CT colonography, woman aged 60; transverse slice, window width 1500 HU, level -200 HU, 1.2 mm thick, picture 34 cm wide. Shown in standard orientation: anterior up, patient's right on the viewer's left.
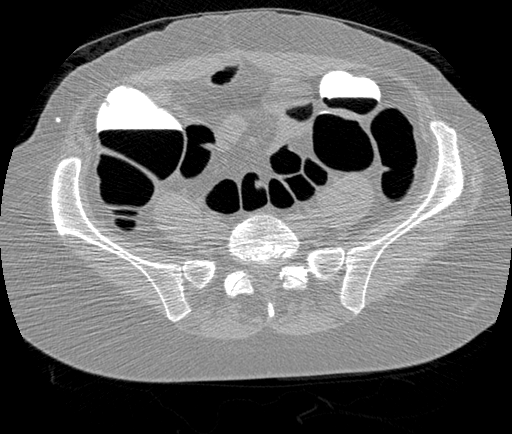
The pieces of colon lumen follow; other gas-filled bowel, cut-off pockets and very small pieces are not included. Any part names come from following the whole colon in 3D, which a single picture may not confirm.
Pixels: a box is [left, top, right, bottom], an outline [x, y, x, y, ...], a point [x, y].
Patient prone (lying on the front): fluid settles along the anterior wall.
Height: about 3 cm below the iliac crests. Colon lumen: 6 pieces.
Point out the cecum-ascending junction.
On the patient's right, [97, 155, 153, 205], 2.7 cm wide, gas only; cecum near the ascending colon, on the patient's right, [98, 88, 182, 178], 4.2 cm wide, fluid fills about 50%, tagged (1100 HU), up to 31 mm deep, fluid at [98, 88, 180, 133].
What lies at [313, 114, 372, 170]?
Transverse colon, 3.4 cm wide, filled with gas.
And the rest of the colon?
Ascending colon, on the patient's right, [116, 219, 134, 227], 0.5 cm wide, gas only.
Transverse colon, on the patient's left, [323, 71, 378, 113], 2.4 cm wide, fluid fills about 75%, contrast-tagged, about 1220 HU, up to 20 mm deep, fluid at [323, 71, 378, 100].
Junction of the sigmoid and descending colon, on the patient's left, [371, 109, 416, 198], 2.5 cm wide, gas only.